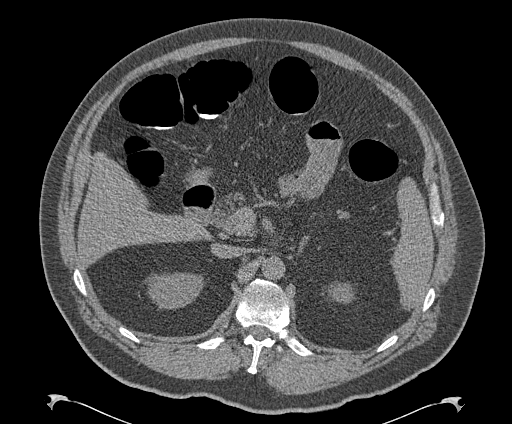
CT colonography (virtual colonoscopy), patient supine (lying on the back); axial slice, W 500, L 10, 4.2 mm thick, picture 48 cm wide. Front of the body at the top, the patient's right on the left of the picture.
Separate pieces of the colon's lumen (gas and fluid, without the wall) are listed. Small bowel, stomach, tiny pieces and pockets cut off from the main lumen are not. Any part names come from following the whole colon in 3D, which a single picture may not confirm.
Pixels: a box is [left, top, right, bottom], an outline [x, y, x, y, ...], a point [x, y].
Level: about 14 cm above the top of the iliac crests. 7 separate pieces of colon lumen.
1. Transverse colon, on the patient's right: [121, 75, 181, 129]; 4.0 cm wide; gas only.
2. Hepatic flexure, on the patient's right: [128, 139, 145, 150]; 0.9 cm wide; no fluid.
3. Hepatic flexure, on the patient's right: [128, 152, 162, 177]; 2.3 cm wide; no fluid.
4. Transverse colon, on the patient's right: [179, 61, 236, 120]; 3.7 cm wide; gas-filled; some tagged residue lies along the wall.
5. Transverse colon, near the midline: outline [233, 64, 241, 64, 244, 66, 246, 70, 248, 77, 247, 83, 243, 88, 241, 88, 238, 83]; 1.1 cm wide; gas only.
6. Transverse colon, on the patient's left: [270, 58, 316, 112]; 3.8 cm wide; no fluid.
7. Descending colon, on the patient's left: [350, 141, 396, 179]; 3.5 cm wide; gas-filled, no fluid.